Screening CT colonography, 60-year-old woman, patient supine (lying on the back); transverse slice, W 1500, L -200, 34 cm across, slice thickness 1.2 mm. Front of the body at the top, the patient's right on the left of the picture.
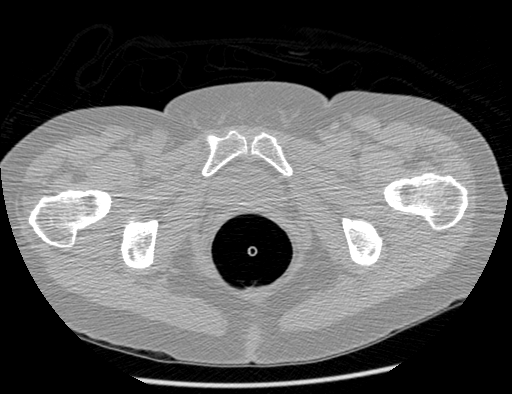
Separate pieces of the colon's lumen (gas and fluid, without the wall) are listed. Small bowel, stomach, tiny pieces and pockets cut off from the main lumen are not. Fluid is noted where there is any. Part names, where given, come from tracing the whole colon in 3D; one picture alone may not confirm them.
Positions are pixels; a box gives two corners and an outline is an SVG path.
Level: about 16 cm below the top of the iliac crests. Colon lumen: one piece.
| Part | Side | Place | Width |
| --- | --- | --- | --- |
| rectum | near the midline | x1=212 y1=214 x2=291 y2=287 | 4.3 cm |